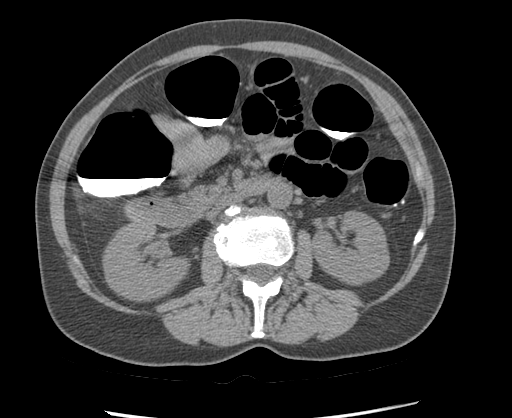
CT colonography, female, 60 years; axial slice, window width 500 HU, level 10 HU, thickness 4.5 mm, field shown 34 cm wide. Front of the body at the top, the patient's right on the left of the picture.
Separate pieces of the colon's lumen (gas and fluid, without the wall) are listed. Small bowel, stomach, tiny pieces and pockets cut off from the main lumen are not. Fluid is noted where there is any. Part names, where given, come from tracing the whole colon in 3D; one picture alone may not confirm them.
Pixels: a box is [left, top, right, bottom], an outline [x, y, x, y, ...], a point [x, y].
Position: supine (lying on the back), as the fluid layers on the back side.
Level: about 6 cm above the iliac crests. The open lumen of the colon shows in 4 places.
1. Ascending colon, on the patient's right: [80, 113, 169, 196]; 4.7 cm wide; 20% of it is fluid, contrast-tagged, about 1170 HU, up to 15 mm deep, fluid at [80, 175, 164, 196].
2. Transverse colon near the right colic (hepatic) flexure, on the patient's right: [166, 57, 238, 125]; 3.9 cm wide; fluid fills about 10%, contrast-tagged, about 2110 HU, up to 9 mm deep, fluid at [186, 113, 224, 125].
3. Transverse colon, on the patient's left: [314, 86, 371, 138]; 2.9 cm wide; fluid fills about 5%, tagged (2250 HU), up to 8 mm deep, fluid at [327, 127, 350, 138].
4. Descending colon, on the patient's left: [365, 159, 406, 202]; 2.6 cm wide.